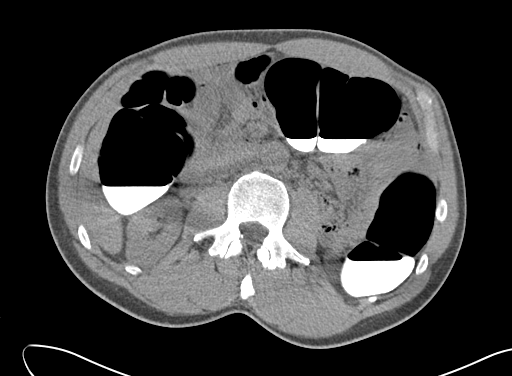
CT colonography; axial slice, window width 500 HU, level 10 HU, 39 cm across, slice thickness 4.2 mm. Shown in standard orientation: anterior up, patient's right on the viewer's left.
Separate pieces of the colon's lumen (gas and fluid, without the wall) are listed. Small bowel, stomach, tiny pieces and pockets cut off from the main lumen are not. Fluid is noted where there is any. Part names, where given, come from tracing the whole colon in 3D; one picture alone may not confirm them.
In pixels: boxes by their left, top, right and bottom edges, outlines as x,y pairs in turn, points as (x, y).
Position: supine (face up), as the fluid layers on the posterior side.
The slice lies about 8 cm above the top of the iliac crests. Colon lumen: 3 pieces.
1. Right colic (hepatic) flexure running into the ascending colon, on the patient's right: outline (149,73,159,73,166,85,178,78,186,79,192,87,187,100,182,97,174,103,168,99,164,85,155,103,182,120,183,131,171,131,179,138,181,162,175,173,167,168,171,178,165,191,143,207,123,213,105,193,99,163,106,152,104,140,118,112,130,110,137,119,146,118,141,110,150,106,151,101,125,105,123,98); 5.1 cm wide; fluid fills about 15%, tagged bright, near 820 HU, up to 24 mm deep, fluid at (l=104, t=182, r=167, b=213).
2. Transverse colon, on the patient's left: (l=266, t=59, r=397, b=152); 4.5 cm wide; fluid fills about 10%, contrast-tagged, about 840 HU, up to 14 mm deep, fluid at (l=287, t=135, r=367, b=152).
3. Descending colon, on the patient's left: outline (403,176,423,178,432,187,434,204,427,237,411,255,410,272,396,286,378,293,374,300,366,295,352,295,347,290,347,259,363,243,378,249,382,246,369,238,368,232,384,192); 4.2 cm wide; fluid fills about 35%, contrast-tagged, about 770 HU, up to 36 mm deep, fluid at (l=347, t=254, r=412, b=300).